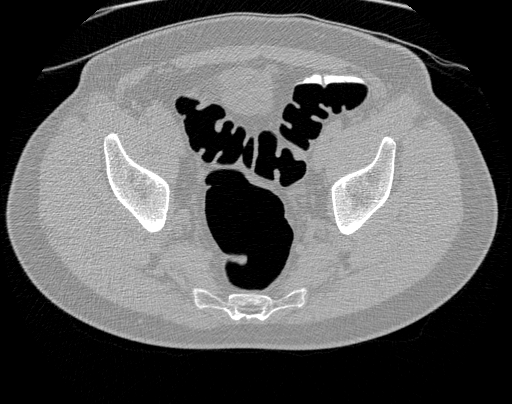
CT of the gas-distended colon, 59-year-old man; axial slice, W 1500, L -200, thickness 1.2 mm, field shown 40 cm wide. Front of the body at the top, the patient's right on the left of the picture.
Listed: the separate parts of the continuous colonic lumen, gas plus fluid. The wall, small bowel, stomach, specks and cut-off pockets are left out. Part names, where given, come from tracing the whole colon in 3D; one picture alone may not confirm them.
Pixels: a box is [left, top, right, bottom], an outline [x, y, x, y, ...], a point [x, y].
The fluid lies against the front wall of the bowel, so the patient is prone (lying on the front).
The slice lies about 10 cm below the top of the iliac crests. The open lumen of the colon shows in 4 places.
Sigmoid colon, on the patient's right, at outline [181, 97, 197, 101, 194, 106, 197, 111, 212, 104, 223, 109, 224, 115, 214, 121, 213, 129, 219, 133, 228, 121, 232, 124, 229, 131, 231, 135, 239, 127, 244, 131, 241, 143, 243, 148, 252, 139, 249, 167, 244, 163, 242, 153, 231, 163, 221, 163, 218, 159, 223, 154, 222, 149, 218, 150, 210, 161, 206, 161, 202, 158, 206, 151, 204, 147, 201, 146, 197, 151, 192, 148, 184, 122, 187, 116, 176, 107, 176, 102]: 2.2 cm wide, filled with gas. Rectum near the sigmoid colon, near the midline, at [205, 170, 292, 288]: 5.3 cm wide, filled with gas. Sigmoid colon, near the midline, at outline [264, 131, 269, 132, 275, 138, 274, 156, 276, 158, 281, 156, 283, 149, 287, 149, 295, 161, 303, 161, 305, 170, 300, 178, 287, 185, 282, 185, 280, 181, 281, 173, 277, 167, 272, 170, 272, 179, 255, 171, 259, 154, 258, 139, 259, 135]: 1.6 cm wide, filled with gas. Sigmoid colon, on the patient's left, at outline [314, 75, 356, 77, 363, 80, 366, 92, 357, 105, 348, 109, 342, 104, 336, 113, 330, 105, 319, 102, 317, 106, 327, 115, 324, 118, 310, 115, 309, 118, 320, 123, 321, 127, 316, 137, 307, 139, 308, 146, 304, 149, 287, 139, 280, 127, 282, 124, 290, 130, 293, 127, 291, 122, 283, 118, 284, 110, 289, 104, 297, 109, 301, 107, 293, 99, 295, 87, 298, 82]: 2.4 cm wide, about 15% fluid, tagged (660 HU), up to 10 mm deep, fluid at [300, 75, 364, 87].